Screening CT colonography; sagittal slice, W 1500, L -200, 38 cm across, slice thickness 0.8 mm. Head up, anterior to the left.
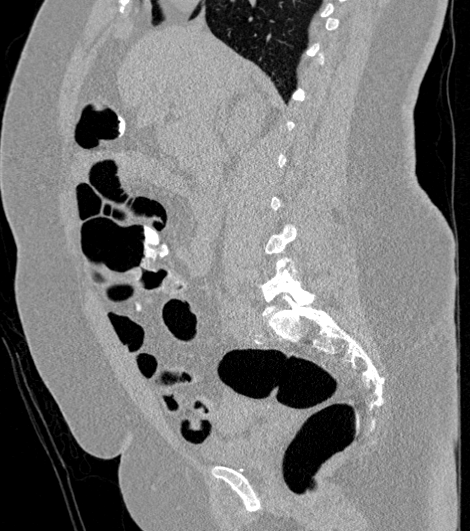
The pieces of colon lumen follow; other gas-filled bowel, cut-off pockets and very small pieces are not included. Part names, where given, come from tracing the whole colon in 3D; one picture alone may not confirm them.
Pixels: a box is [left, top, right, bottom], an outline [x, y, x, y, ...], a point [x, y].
Position: supine (lying on the back), as the fluid layers on the back side.
The plane lies 2 cm right of the midline. 5 separate pieces of colon lumen.
1. Loop of colon: [75, 105, 124, 148]; 2.3 cm wide; 10% of it is fluid, tagged (840 HU), up to 6 mm deep, fluid at [117, 116, 124, 134].
2. Loop of colon: outline [100, 217, 122, 228, 146, 226, 156, 233, 158, 244, 165, 245, 168, 253, 155, 258, 141, 257, 137, 265, 120, 271, 110, 268, 102, 261, 91, 260, 83, 252, 81, 231, 84, 223]; 3.4 cm wide; 20% of it is fluid, tagged (700 HU), up to 22 mm deep, fluid at [142, 226, 168, 259].
3. Loop of colon: [108, 285, 132, 299]; 1.1 cm wide; no fluid.
4. Loop of colon: [218, 349, 335, 408]; 3.8 cm wide; no fluid.
5. Rectum: outline [338, 404, 350, 407, 358, 415, 358, 433, 354, 433, 353, 439, 342, 449, 318, 465, 310, 476, 312, 482, 309, 482, 309, 486, 302, 492, 293, 491, 285, 480, 283, 469, 287, 448, 311, 416]; 3.5 cm wide; a little fluid, contrast-tagged, about 200 HU, up to 6 mm deep, fluid at [353, 413, 359, 434].